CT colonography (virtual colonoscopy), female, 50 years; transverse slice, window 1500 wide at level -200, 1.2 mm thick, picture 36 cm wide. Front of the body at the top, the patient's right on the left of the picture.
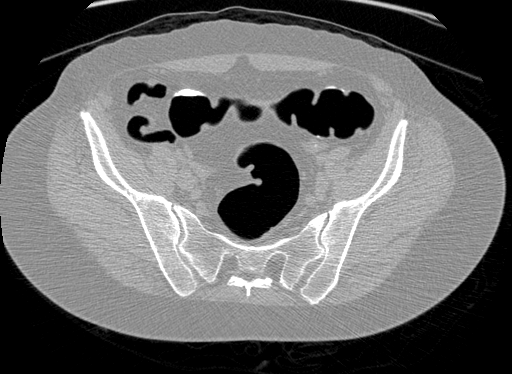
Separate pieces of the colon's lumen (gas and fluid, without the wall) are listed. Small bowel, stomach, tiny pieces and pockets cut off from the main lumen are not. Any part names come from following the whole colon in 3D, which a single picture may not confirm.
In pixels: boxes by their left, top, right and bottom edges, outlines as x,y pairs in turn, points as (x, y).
Patient prone (lying on the front): fluid settles along the front wall.
Level: about 6 cm below the iliac crests. 4 separate pieces of colon lumen.
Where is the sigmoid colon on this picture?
On the patient's right, outline (182,90,202,93,212,109,218,107,224,99,230,103,219,120,213,123,205,121,199,125,199,129,195,133,182,136,174,129,169,115,175,94), 2.7 cm wide, about 10% fluid, tagged bright, near 1770 HU, up to 6 mm deep, fluid at (l=175, t=90, r=203, b=97); sigmoid colon near the rectum, near the midline, outline (260,144,273,145,288,154,297,170,298,190,295,202,279,221,259,236,248,238,238,235,225,223,218,207,228,193,262,184,262,179,251,173,255,168,253,163,245,166,238,163,244,153), 3.6 cm wide, gas only; near the midline, (l=239, t=105, r=258, b=119), 1.0 cm wide, gas-filled, no fluid; on the patient's left, (l=276, t=89, r=373, b=137), 2.5 cm wide, no fluid.
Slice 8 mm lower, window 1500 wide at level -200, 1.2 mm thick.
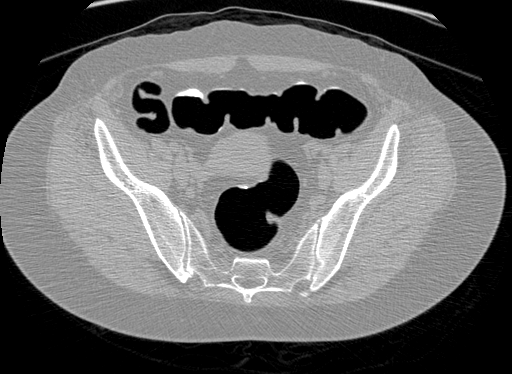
2 separate pieces of colon lumen.
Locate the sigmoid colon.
Across the midline, (l=172, t=85, r=366, b=138), 2.6 cm wide, under 5% fluid, tagged (1370 HU), up to 7 mm deep, fluid at (l=177, t=90, r=202, b=99); sigmoid colon near the rectum, near the midline, outline (275,162,286,164,294,172,298,181,296,199,281,215,268,208,264,211,266,223,276,227,266,244,251,250,236,248,218,228,215,211,219,198,231,188,246,190,267,181,273,174,271,169), 3.5 cm wide, gas, with bright residue at its wall.
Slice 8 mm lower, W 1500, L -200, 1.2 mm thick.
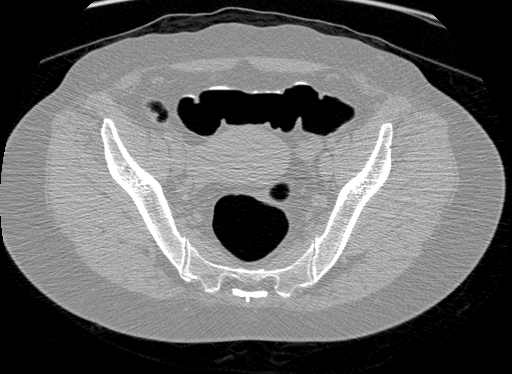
The open lumen of the colon shows in 3 places.
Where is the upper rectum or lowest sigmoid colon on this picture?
Near the midline, (l=213, t=195, r=287, b=260), 4.1 cm wide, no fluid; sigmoid colon near the rectum, near the midline, (l=271, t=184, r=287, b=198), 0.7 cm wide, no fluid.
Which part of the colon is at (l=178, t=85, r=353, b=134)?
Sigmoid colon, 2.4 cm wide, gas-filled; some tagged residue lies along the wall.